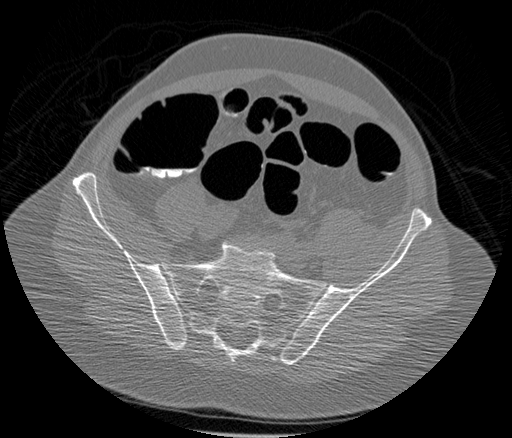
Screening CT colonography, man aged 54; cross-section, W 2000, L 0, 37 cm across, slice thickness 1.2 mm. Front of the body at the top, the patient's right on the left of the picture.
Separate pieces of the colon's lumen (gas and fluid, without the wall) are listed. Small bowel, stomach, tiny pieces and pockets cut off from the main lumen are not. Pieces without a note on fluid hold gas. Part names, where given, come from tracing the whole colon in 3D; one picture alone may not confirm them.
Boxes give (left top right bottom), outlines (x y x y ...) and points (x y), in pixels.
The fluid lies against the posterior wall of the bowel, so the patient is supine.
The slice lies about 6 cm below the top of the iliac crests. 6 separate pieces of colon lumen.
1. Cecum, on the patient's right: (114 94 217 177); 4.9 cm wide; about 5% fluid, tagged (870 HU), up to 9 mm deep, fluid at (143 166 194 177).
2. Sigmoid colon, near the midline: (201 141 262 199); 3.5 cm wide.
3. Sigmoid colon, near the midline: (263 163 299 214); 2.2 cm wide.
4. Sigmoid colon, near the midline: (266 132 302 164); 1.9 cm wide.
5. Sigmoid colon, on the patient's left: (300 123 350 166); 2.8 cm wide.
6. Sigmoid colon, on the patient's left: (354 123 399 181); 2.8 cm wide.